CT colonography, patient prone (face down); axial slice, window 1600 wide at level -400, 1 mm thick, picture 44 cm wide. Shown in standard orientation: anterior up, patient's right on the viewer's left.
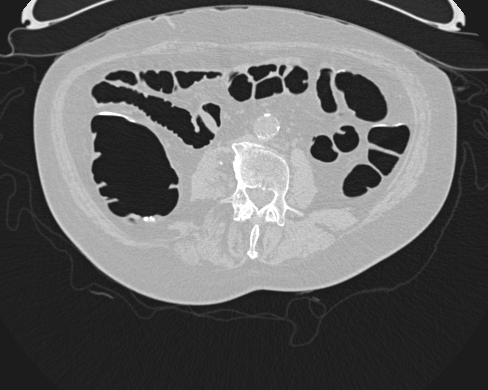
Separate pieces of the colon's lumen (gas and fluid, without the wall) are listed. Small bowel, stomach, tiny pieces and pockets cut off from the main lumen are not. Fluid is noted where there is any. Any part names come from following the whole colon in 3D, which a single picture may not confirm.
Boxes give (left top right bottom), outlines (x y x y ...) and points (x y), in pixels.
The slice lies about 2 cm above the iliac crests. 5 separate pieces of colon lumen.
| Part | Side | Place | Width | Content |
| --- | --- | --- | --- | --- |
| cecum near the ascending colon | on the patient's right | (91 112 177 215) | 5.9 cm | gas-filled; some tagged residue lies along the wall |
| transverse colon | on the patient's left | outline (345 72 360 75 378 89 386 108 382 118 377 120 361 118 356 115 354 109 349 107 344 91 338 88 335 81 337 74) | 2.9 cm | gas |
| descending colon | on the patient's left | (343 165 380 196) | 2.0 cm | gas |
| descending colon | on the patient's left | (368 126 409 153) | 2.0 cm | gas-filled; some tagged residue lies along the wall |
| descending colon | on the patient's left | outline (369 150 375 150 397 157 397 160 387 174 384 174 369 160) | 1.6 cm | gas |